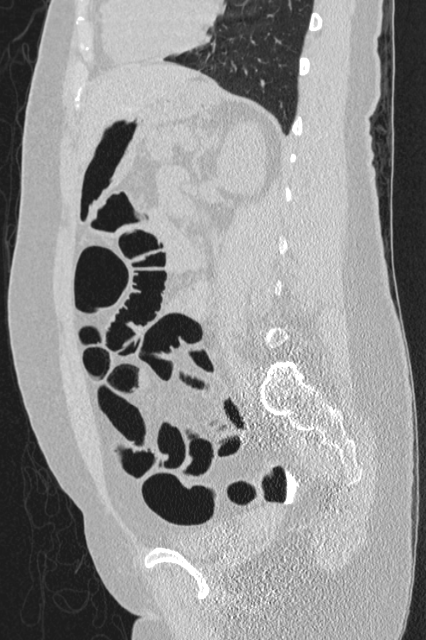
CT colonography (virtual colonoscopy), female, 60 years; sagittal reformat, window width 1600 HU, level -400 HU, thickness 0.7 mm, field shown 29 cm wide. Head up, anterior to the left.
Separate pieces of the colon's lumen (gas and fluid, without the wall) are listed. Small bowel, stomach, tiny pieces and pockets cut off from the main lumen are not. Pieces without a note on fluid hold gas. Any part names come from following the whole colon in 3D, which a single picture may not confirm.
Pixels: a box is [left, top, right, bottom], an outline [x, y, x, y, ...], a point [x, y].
Position: supine, as the fluid layers on the back side.
The plane lies 3 cm left of the midline. 4 separate pieces of colon lumen.
| Part | Place | Width | Content |
| --- | --- | --- | --- |
| transverse colon | [75, 246, 127, 311] | 3.4 cm | gas |
| sigmoid colon | [142, 474, 213, 524] | 2.6 cm | gas |
| sigmoid colon | [228, 482, 254, 504] | 1.4 cm | gas |
| sigmoid colon | [262, 467, 296, 502] | 1.8 cm | 35% of it is fluid, tagged (1100 HU), up to 9 mm deep, fluid at [284, 471, 296, 502] |